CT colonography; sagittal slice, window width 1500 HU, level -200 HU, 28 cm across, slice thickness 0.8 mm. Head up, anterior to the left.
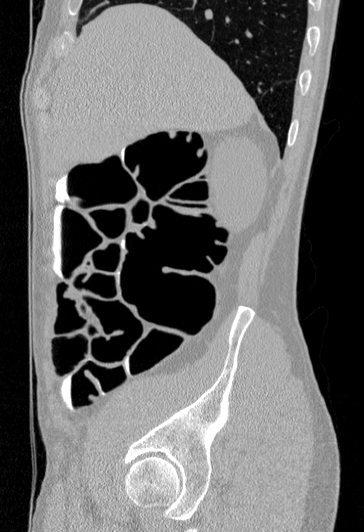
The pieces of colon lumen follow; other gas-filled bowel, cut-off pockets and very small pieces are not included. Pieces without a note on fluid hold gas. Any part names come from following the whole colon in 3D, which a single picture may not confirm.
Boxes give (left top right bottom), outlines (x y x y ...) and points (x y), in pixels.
Patient prone: fluid settles along the front wall.
The plane lies 9 cm right of the midline. Colon lumen: 6 pieces.
1. Colon: outline (59 207 79 214 101 237 100 242 84 254 81 262 72 269 68 277 60 277 53 267 54 213); 3.1 cm wide; 30% of it is fluid, tagged (680 HU), up to 10 mm deep, fluid at (53 207 65 277).
2. Colon: (56 156 136 207); 3.2 cm wide; about 10% fluid, tagged bright, near 780 HU, up to 12 mm deep, fluid at (56 171 71 201).
3. Colon: (90 209 124 237); 1.9 cm wide.
4. Colon: (117 206 227 334); 4.2 cm wide; under 5% fluid, tagged (680 HU), up to 4 mm deep, fluid at (121 240 125 248).
5. Colon: outline (160 132 167 133 170 139 176 137 177 132 187 132 185 141 188 143 193 133 198 134 202 145 196 149 195 155 199 159 205 151 206 159 199 171 175 183 152 200 137 179 140 165 136 164 131 171 125 163 125 151 128 146); 3.8 cm wide.
6. Colon: (170 181 207 200); 1.5 cm wide.